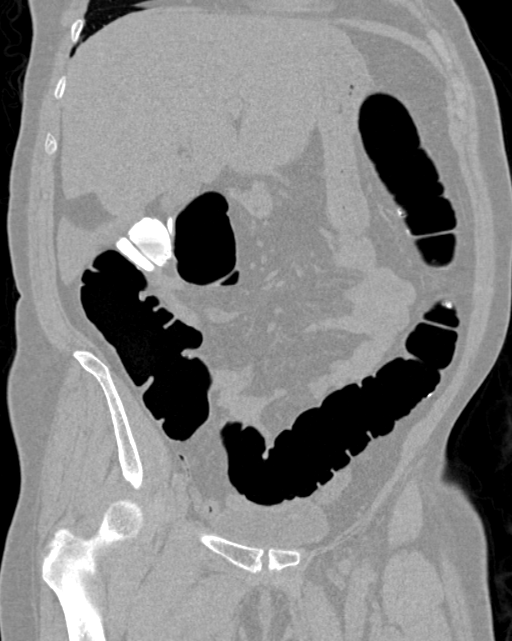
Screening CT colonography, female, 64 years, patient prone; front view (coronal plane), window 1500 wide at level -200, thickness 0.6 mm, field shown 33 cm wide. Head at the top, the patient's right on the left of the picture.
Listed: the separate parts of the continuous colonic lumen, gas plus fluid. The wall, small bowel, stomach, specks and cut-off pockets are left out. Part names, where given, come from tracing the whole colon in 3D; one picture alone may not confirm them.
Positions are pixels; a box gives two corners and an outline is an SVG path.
7 separate pieces of colon lumen.
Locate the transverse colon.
On the patient's left, outline M419 324L454 331V348L449 363L437 369L439 379L434 388L407 414L395 419L388 433L373 436L366 430L369 440L364 448L354 455L346 448L348 463L336 470L330 468V478L323 484L316 481V488L308 495L260 504L240 493L228 473L229 456L222 435L227 424H240L241 431L247 427L256 430L263 439L261 458L266 460L281 432L290 431L303 412L318 409L333 392L352 384L360 389L366 377L374 379L383 366L399 357L420 361L406 346Z, 3.7 cm wide, gas-filled, no fluid; left colic (splenic) flexure running into the transverse colon, on the patient's left, outline M376 94L393 97L410 117L418 137L417 148L431 161L436 181L442 186L439 196L449 202L453 211L452 228L412 233L406 221L407 211L382 180L359 128L361 107L369 96Z, 3.4 cm wide, gas only; on the patient's left, x1=417 y1=234 x2=454 y2=264, 1.6 cm wide, gas-filled, no fluid; on the patient's left, outline M438 304L444 307L445 309L454 311V315L458 321L457 325H447L439 323L438 321L425 318V314L434 309L435 306Z, 1.0 cm wide, no fluid.
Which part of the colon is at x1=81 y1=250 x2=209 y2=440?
Cecum near the ascending colon, 3.6 cm wide, gas only.
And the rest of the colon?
Hepatic flexure running into the ascending colon, on the patient's right, x1=116 y1=217 x2=172 y2=270, 2.8 cm wide, filled with fluid, contrast-tagged, about 850 HU.
Hepatic flexure, on the patient's right, x1=175 y1=192 x2=234 y2=284, 3.8 cm wide, gas only.